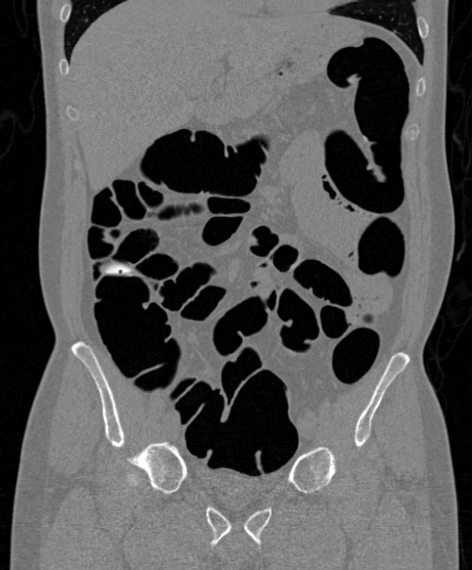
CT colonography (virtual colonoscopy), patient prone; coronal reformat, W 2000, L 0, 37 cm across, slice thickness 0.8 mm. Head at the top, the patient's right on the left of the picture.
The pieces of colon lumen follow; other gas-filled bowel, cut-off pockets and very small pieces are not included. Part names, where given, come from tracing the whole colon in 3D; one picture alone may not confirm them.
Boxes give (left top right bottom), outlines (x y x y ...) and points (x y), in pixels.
10 separate pieces of colon lumen.
1. Colonic loop, on the patient's right: (95 276 179 390); 4.5 cm wide; gas-filled; some tagged residue lies along the wall.
2. Colonic loop, on the patient's right: (141 129 266 195); 4.0 cm wide; filled with gas.
3. Colonic loop, on the patient's right: (171 379 194 397); 0.6 cm wide; gas-filled, no fluid.
4. Colonic loop, across the midline: outline (262 370 270 371 284 385 287 418 297 435 294 452 280 467 265 472 262 450 257 449 253 455 258 475 223 466 210 467 213 450 208 448 199 457 189 450 185 436 205 402 185 423 181 422 176 403 202 382 212 391 219 390 223 400 219 422 225 423 239 391); 4.6 cm wide; filled with gas.
5. Colonic loop, near the midline: outline (253 297 258 297 264 306 265 322 258 331 249 335 244 335 238 330 236 334 241 339 239 345 232 352 222 354 214 342 214 331 218 321 228 311); 2.5 cm wide; gas only.
6. Colonic loop, near the midline: (267 291 275 309); 0.6 cm wide; gas only.
7. Colonic loop, on the patient's left: outline (286 289 293 292 312 310 318 328 315 338 303 340 302 342 308 345 303 350 287 347 281 336 283 326 290 327 293 323 292 318 284 320 278 314 280 297); 1.9 cm wide; gas only.
8. Colonic loop, on the patient's left: (325 38 408 212); 4.2 cm wide; filled with gas.
9. Colonic loop, on the patient's left: (333 328 378 383); 3.0 cm wide; filled with gas.
10. Colonic loop, on the patient's left: (359 218 403 275); 3.5 cm wide; filled with gas.